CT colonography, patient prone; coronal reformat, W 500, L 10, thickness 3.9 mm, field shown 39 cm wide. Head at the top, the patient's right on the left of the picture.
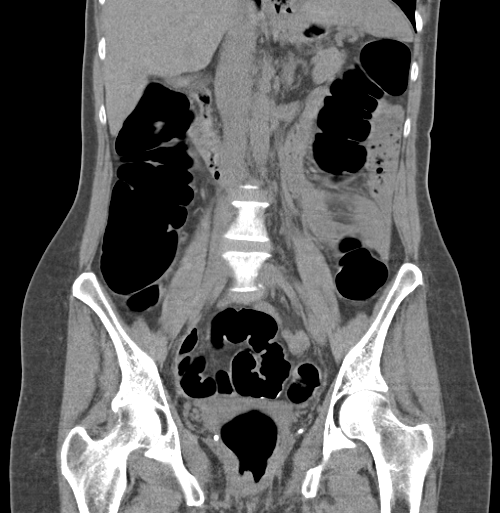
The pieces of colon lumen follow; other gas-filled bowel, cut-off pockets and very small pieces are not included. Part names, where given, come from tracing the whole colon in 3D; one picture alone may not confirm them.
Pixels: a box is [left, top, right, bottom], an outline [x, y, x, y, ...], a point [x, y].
Colon lumen: 13 pieces.
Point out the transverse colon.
On the patient's left, outline [349, 73, 361, 75, 381, 92, 378, 96, 367, 91, 363, 93, 375, 100, 372, 110, 359, 108, 369, 114, 369, 117, 358, 118, 368, 124, 366, 135, 361, 139, 344, 137, 363, 148, 361, 164, 352, 170, 332, 171, 323, 167, 316, 157, 317, 137, 325, 133, 319, 125, 319, 117, 326, 107, 326, 98, 334, 96, 332, 86, 337, 81, 344, 81], 2.9 cm wide, no fluid.
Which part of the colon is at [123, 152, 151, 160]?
Hepatic flexure, 0.4 cm wide, gas only.
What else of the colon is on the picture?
Ascending colon near the cecum, on the patient's right, [102, 149, 192, 292], 5.2 cm wide, no fluid.
Hepatic flexure, on the patient's right, outline [153, 85, 164, 88, 175, 96, 184, 96, 188, 103, 187, 125, 181, 134, 167, 138, 164, 131, 171, 123, 164, 119, 150, 120, 146, 123, 151, 129, 146, 134, 157, 140, 157, 143, 119, 154, 117, 138, 126, 120], 2.5 cm wide, gas only.
Cecum, on the patient's right, [130, 287, 157, 307], 1.2 cm wide, no fluid.
Sigmoid colon, near the midline, outline [228, 309, 237, 313, 243, 309, 251, 310, 272, 318, 276, 328, 266, 343, 275, 344, 288, 365, 287, 374, 274, 396, 243, 394, 236, 388, 234, 359, 240, 353, 249, 354, 254, 366, 248, 372, 265, 382, 268, 378, 261, 369, 265, 359, 263, 355, 268, 349, 263, 347, 258, 351, 250, 343, 250, 333, 237, 341, 230, 340, 223, 333, 221, 339, 216, 340, 213, 336, 214, 322], 2.1 cm wide, no fluid.
Rectum, near the midline, outline [250, 415, 264, 418, 274, 428, 274, 444, 271, 452, 261, 464, 263, 468, 257, 479, 250, 468, 243, 469, 241, 457, 231, 449, 223, 437, 225, 427, 238, 418], 3.4 cm wide, gas only.
Sigmoid colon, on the patient's left, [289, 385, 308, 400], 1.0 cm wide, gas-filled, no fluid.
Sigmoid colon, on the patient's left, [299, 365, 317, 383], 1.0 cm wide, gas-filled, no fluid.
Sigmoid-descending junction, on the patient's left, [337, 260, 386, 298], 2.8 cm wide, gas-filled, no fluid.
Sigmoid-descending junction, on the patient's left, [341, 249, 367, 262], 0.6 cm wide, gas only.
Descending colon near the sigmoid colon, on the patient's left, [343, 241, 356, 249], 0.6 cm wide, gas only.
Splenic flexure, on the patient's left, [361, 41, 409, 94], 3.2 cm wide, gas only.